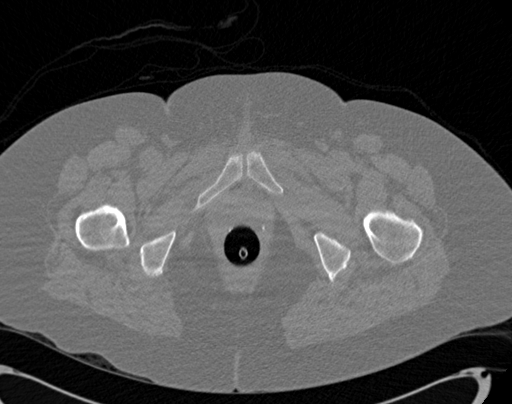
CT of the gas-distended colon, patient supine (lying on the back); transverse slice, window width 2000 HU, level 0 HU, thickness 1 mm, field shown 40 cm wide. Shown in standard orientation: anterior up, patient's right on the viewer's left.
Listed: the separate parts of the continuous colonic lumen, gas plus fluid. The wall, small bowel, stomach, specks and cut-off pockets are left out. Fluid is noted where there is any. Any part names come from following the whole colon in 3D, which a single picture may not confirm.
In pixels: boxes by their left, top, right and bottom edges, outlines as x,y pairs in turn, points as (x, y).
Height: about 18 cm below the top of the iliac crests. The open lumen of the colon shows in one place.
1. Rectum, near the midline: (l=225, t=228, r=258, b=263); 2.6 cm wide.